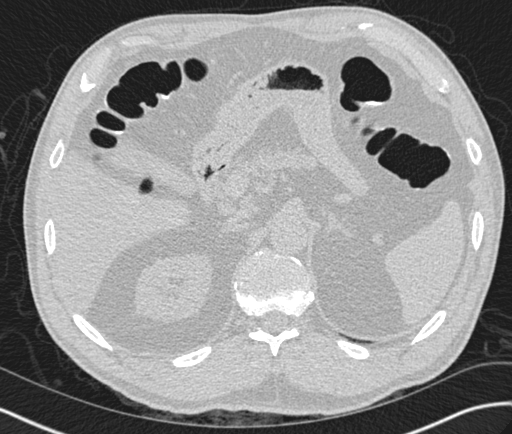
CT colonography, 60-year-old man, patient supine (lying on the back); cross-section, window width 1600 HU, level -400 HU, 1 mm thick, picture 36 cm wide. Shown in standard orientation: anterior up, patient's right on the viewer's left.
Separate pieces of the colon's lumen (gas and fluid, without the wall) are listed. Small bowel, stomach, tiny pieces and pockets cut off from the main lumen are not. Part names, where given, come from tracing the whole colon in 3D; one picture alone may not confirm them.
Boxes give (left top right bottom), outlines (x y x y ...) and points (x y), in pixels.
The slice lies about 15 cm above the iliac crests. Colon lumen: 6 pieces.
Colonic loop, on the patient's right, at (90 129 115 147): 1.0 cm wide, no fluid. Colonic loop, on the patient's right, at (97 112 124 129): 1.0 cm wide, gas only. Colonic loop, on the patient's right, at outline (148 62 157 63 163 71 167 70 168 64 175 62 180 73 178 86 167 94 155 92 157 101 154 106 140 101 138 105 142 112 138 116 126 116 112 108 107 99 109 92 120 85 120 79 130 69): 2.4 cm wide, gas, with bright residue at its wall. Colonic loop, on the patient's right, at (185 59 205 80): 1.3 cm wide, gas only. Colonic loop, on the patient's left, at (341 57 390 110): 2.6 cm wide, about 5% fluid, contrast-tagged, about 470 HU, up to 4 mm deep, fluid at (363 100 383 105). Colonic loop, on the patient's left, at outline (391 128 395 132 391 140 404 134 417 140 420 146 425 144 440 148 449 161 446 170 421 187 412 186 407 178 400 177 383 166 379 157 386 148 382 146 371 154 367 145 376 134): 2.7 cm wide, no fluid.
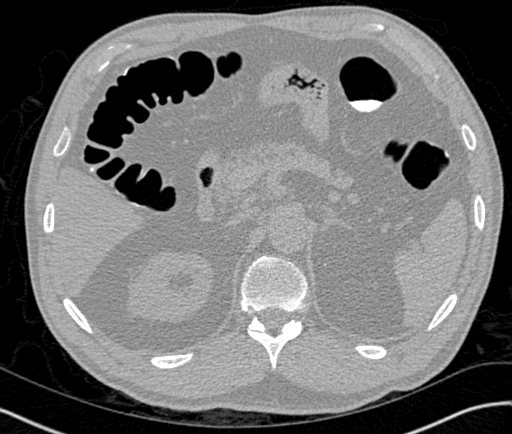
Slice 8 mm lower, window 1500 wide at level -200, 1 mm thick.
The open lumen of the colon shows in 8 places.
Colonic loop, on the patient's right, at (85 146 108 162): 1.0 cm wide, filled with gas. Colonic loop, on the patient's right, at outline (186 52 201 53 211 63 212 80 202 92 192 95 184 89 179 102 173 102 167 95 166 102 161 104 153 91 150 95 154 106 150 107 141 98 135 101 148 112 143 121 138 122 129 114 125 116 132 130 120 135 118 146 89 138 95 112 107 99 109 88 119 85 119 77 131 68 161 58 173 61 179 71 179 58): 2.4 cm wide, filled with gas. Colonic loop, on the patient's right, at outline (115 158 119 158 123 162 123 166 111 177 106 179 102 178 97 173 97 171): 1.0 cm wide, filled with gas. Colonic loop, on the patient's right, at outline (135 164 140 165 135 178 136 184 152 169 160 177 158 189 160 192 167 187 173 189 174 201 171 206 161 210 138 203 130 200 125 193 116 187 117 179 130 166): 1.8 cm wide, gas-filled, no fluid. Colonic loop, on the patient's right, at (217 53 240 76): 1.2 cm wide, gas only. Colonic loop, on the patient's left, at (340 57 394 111): 3.2 cm wide, fluid fills about 15%, tagged (920 HU), up to 9 mm deep, fluid at (350 99 382 111). Colonic loop, on the patient's left, at (385 143 406 160): 0.8 cm wide, gas-filled, no fluid. Colonic loop, on the patient's left, at outline (419 142 424 142 441 150 447 159 447 163 442 163 439 166 436 177 423 188 412 185 405 177 402 169 403 163): 2.4 cm wide, gas-filled, no fluid.
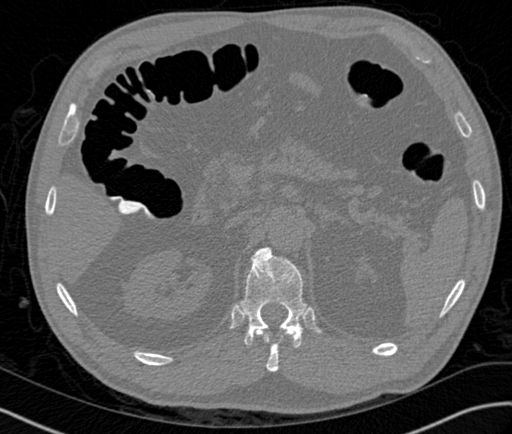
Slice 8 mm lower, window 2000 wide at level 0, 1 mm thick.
The open lumen of the colon shows in 4 places.
Colonic loop, on the patient's right, at outline (128 67 134 70 148 100 138 92 129 94 144 107 145 113 139 119 129 111 123 113 136 127 132 132 123 129 120 133 132 140 120 149 112 148 106 158 122 158 126 161 124 169 140 165 172 180 180 191 181 204 179 211 170 216 156 216 141 201 107 194 106 185 92 179 83 161 85 128 90 120 98 119 92 113 96 105 100 100 115 104 105 90 113 83 123 93 130 93 117 80 122 75 132 85 126 72): 2.5 cm wide, gas-filled; some tagged residue lies along the wall. Colonic loop, on the patient's right, at outline (226 45 239 48 245 66 246 46 252 45 257 53 256 66 249 71 247 68 244 75 226 90 214 83 208 97 193 102 187 101 184 91 180 90 179 101 174 104 166 95 158 101 144 83 139 69 144 62 154 66 158 58 186 51 203 54 214 73 213 55): 2.8 cm wide, gas-filled, no fluid. Colonic loop, on the patient's left, at outline (359 61 378 65 382 70 390 71 396 75 402 85 400 92 382 105 374 106 372 104 373 99 365 92 356 91 349 81 351 67): 2.2 cm wide, filled with gas. Colonic loop, on the patient's left, at (403 143 442 179): 1.5 cm wide, gas only.